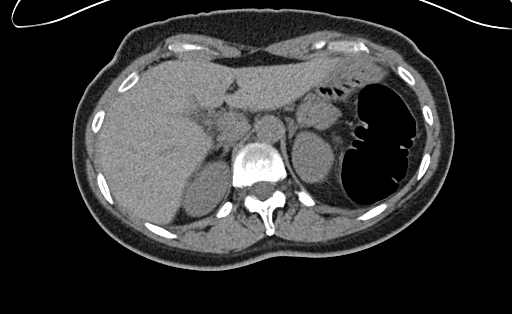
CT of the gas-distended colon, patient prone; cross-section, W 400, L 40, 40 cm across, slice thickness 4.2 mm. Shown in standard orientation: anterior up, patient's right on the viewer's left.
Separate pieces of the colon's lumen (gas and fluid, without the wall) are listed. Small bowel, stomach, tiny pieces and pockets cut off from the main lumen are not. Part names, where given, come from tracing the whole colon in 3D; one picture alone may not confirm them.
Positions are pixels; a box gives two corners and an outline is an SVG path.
Height: about 14 cm above the iliac crests. The open lumen of the colon shows in one place.
1. Left colic (splenic) flexure, on the patient's left: outline M372 86L385 88L399 98L413 120L414 134L408 138L411 142L408 146L402 143L396 146L406 151L403 176L398 178L390 172L388 177L394 184L387 194L362 202L356 199L365 196L361 192L345 186L343 164L348 151L361 148L355 141L367 142L356 130L370 129L359 108L363 92Z; 3.4 cm wide; gas-filled, no fluid.